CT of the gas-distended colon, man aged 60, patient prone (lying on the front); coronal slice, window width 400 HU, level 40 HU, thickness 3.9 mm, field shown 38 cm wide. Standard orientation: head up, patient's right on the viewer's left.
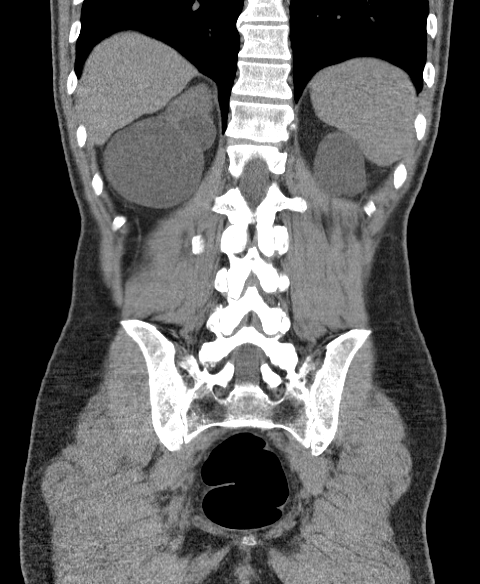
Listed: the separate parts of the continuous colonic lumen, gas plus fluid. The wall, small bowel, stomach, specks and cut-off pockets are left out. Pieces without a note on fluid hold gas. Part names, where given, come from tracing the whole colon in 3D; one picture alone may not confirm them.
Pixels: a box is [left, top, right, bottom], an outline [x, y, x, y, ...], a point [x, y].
Colon lumen: one piece.
| Part | Side | Place | Width |
| --- | --- | --- | --- |
| rectum | near the midline | [203, 435, 286, 528] | 3.8 cm |